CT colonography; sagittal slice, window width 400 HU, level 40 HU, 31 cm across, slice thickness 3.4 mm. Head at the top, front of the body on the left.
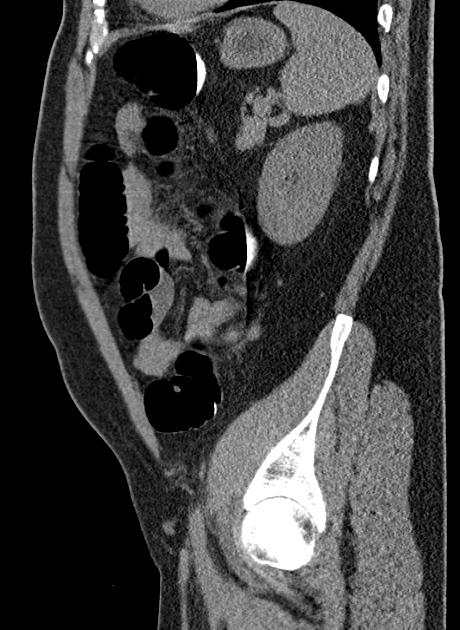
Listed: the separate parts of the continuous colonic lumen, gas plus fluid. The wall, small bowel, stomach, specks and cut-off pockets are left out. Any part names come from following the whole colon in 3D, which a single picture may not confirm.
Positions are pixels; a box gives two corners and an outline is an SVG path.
Patient supine: fluid settles along the posterior wall.
The plane lies 8 cm left of the midline. The open lumen of the colon shows in 6 places.
1. Transverse colon: x1=81 y1=163 x2=121 y2=191; 2.0 cm wide; gas-filled, no fluid.
2. Transverse colon: x1=82 y1=196 x2=126 y2=274; 2.6 cm wide; no fluid.
3. Splenic flexure: x1=116 y1=35 x2=205 y2=106; 3.5 cm wide; about 5% fluid, tagged bright, near 590 HU, up to 8 mm deep, fluid at x1=194 y1=53 x2=205 y2=92.
4. Descending colon: x1=146 y1=120 x2=171 y2=150; 1.6 cm wide; gas-filled, no fluid.
5. Junction of the sigmoid and descending colon: outline M186 354L198 355L204 360L218 397L211 400L212 413L200 424L178 430H162L150 418L146 405L147 392L155 382L164 381L173 394H181L184 389L174 380L197 379V375L183 373L180 368V361Z; 2.5 cm wide; filled with gas.
6. Descending colon: x1=211 y1=231 x2=250 y2=267; 2.1 cm wide; fluid fills about 10%, contrast-tagged, about 460 HU, up to 4 mm deep, fluid at x1=245 y1=237 x2=250 y2=262.